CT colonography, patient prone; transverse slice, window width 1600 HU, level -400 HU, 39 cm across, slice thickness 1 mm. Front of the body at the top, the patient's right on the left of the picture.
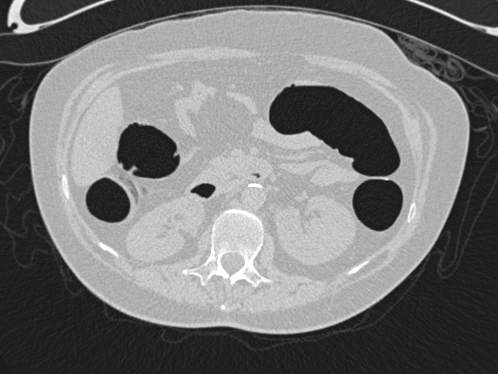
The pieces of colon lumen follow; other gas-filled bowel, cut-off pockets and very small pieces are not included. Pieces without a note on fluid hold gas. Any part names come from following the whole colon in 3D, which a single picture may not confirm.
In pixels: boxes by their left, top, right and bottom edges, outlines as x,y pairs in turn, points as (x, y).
Height: about 11 cm above the iliac crests. 4 separate pieces of colon lumen.
Ascending colon near the hepatic flexure, on the patient's right, at (l=86, t=178, r=129, b=221): 3.0 cm wide. Transverse colon near the hepatic flexure, on the patient's right, at (l=118, t=123, r=178, b=177): 3.3 cm wide. Transverse colon, on the patient's left, at outline (298,81,334,88,370,110,385,126,399,158,397,167,385,175,364,174,353,167,352,156,342,154,309,130,278,131,270,121,271,105,285,88): 4.0 cm wide, under 5% fluid, up to 5 mm deep, fluid at (l=295, t=81, r=314, b=86). Descending colon, on the patient's left, at (l=353, t=180, r=401, b=230): 3.7 cm wide.
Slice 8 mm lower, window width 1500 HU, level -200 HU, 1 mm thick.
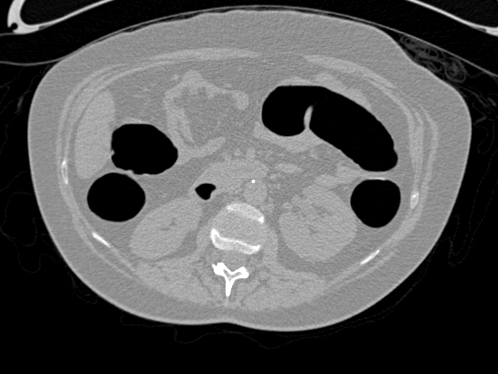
4 separate pieces of colon lumen.
Ascending colon near the hepatic flexure, on the patient's right, at (l=88, t=173, r=144, b=220): 3.6 cm wide. Transverse colon near the hepatic flexure, on the patient's right, at (l=112, t=124, r=176, b=173): 3.7 cm wide. Transverse colon, on the patient's left, at outline (291,78,311,81,373,116,392,141,395,164,385,170,363,168,310,128,311,104,304,111,303,129,298,133,279,134,266,126,262,118,264,102,282,81): 3.7 cm wide, fluid fills about 5%, untagged (40 HU), up to 7 mm deep, fluid at (l=279, t=78, r=317, b=86). Descending colon, on the patient's left, at (l=351, t=180, r=399, b=226): 3.5 cm wide.
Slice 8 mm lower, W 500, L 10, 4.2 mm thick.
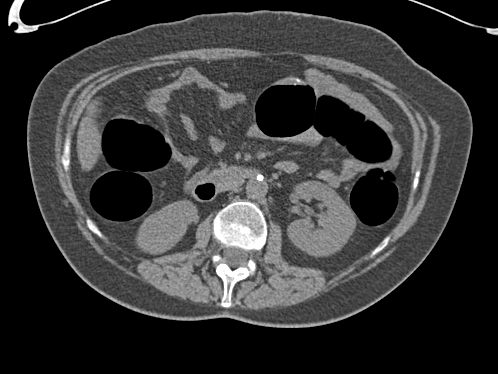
The open lumen of the colon shows in 5 places.
Ascending colon near the hepatic flexure, on the patient's right, at (l=92, t=172, r=150, b=219): 3.7 cm wide. Transverse colon near the hepatic flexure, on the patient's right, at (l=104, t=120, r=169, b=169): 3.4 cm wide. Transverse colon, on the patient's left, at (l=257, t=78, r=314, b=135): 4.1 cm wide, about 10% fluid, not tagged, about 50 HU, up to 7 mm deep, fluid at (l=275, t=78, r=307, b=86). Transverse colon, on the patient's left, at outline (321,98,338,101,346,107,346,115,350,112,353,115,360,115,363,118,356,129,357,132,368,122,378,128,388,142,387,154,367,160,349,148,352,137,343,143,339,139,339,133,332,131,323,134,315,125): 2.5 cm wide. Descending colon, on the patient's left, at (l=351, t=177, r=396, b=224): 3.2 cm wide.